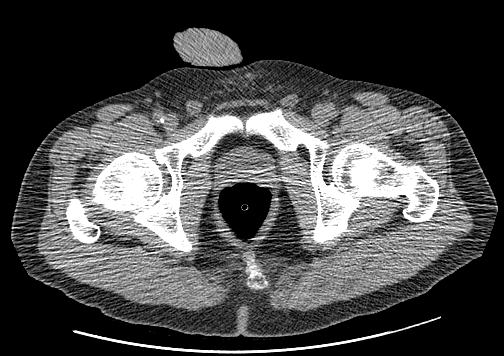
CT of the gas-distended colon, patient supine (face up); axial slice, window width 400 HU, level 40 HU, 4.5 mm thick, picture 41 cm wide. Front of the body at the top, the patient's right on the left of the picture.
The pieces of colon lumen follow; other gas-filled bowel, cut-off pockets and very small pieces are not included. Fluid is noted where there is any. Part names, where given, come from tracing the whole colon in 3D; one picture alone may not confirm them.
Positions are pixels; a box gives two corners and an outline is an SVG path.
Height: about 17 cm below the iliac crests. The open lumen of the colon shows in one place.
| Part | Side | Place | Width | Content |
| --- | --- | --- | --- | --- |
| rectum | near the midline | x1=220 y1=184 x2=269 y2=235 | 3.5 cm | gas, with bright residue at its wall |